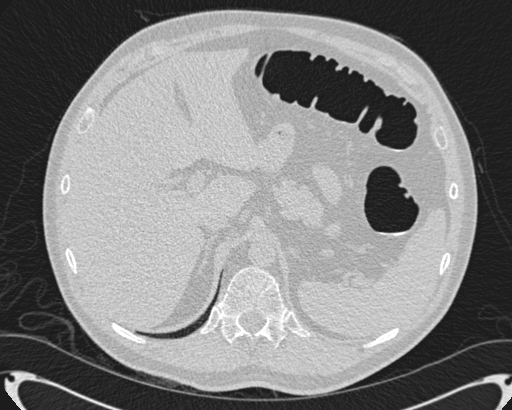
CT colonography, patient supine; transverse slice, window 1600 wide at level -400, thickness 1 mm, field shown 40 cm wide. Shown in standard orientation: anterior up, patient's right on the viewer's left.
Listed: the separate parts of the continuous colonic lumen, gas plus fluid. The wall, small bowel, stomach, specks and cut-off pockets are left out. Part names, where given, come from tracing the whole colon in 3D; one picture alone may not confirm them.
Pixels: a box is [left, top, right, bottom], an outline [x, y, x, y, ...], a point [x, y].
Height: about 18 cm above the top of the iliac crests. Colon lumen: 3 pieces.
Transverse colon, near the midline, at [256, 55, 265, 75]: 0.4 cm wide, gas only. Left colic (splenic) flexure running into the transverse colon, on the patient's left, at outline [278, 51, 307, 52, 310, 61, 317, 56, 327, 62, 332, 59, 337, 63, 336, 72, 346, 67, 349, 75, 357, 72, 365, 83, 370, 80, 386, 97, 404, 98, 401, 104, 409, 103, 415, 111, 412, 142, 404, 148, 379, 142, 376, 133, 383, 123, 380, 115, 366, 132, 362, 131, 359, 124, 368, 111, 367, 104, 351, 122, 316, 108, 317, 95, 309, 106, 304, 106, 296, 99, 289, 102, 278, 92, 269, 91, 263, 76, 270, 58]: 3.6 cm wide, no fluid. Descending colon near the left colic (splenic) flexure, on the patient's left, at [365, 167, 417, 231]: 3.3 cm wide, gas-filled; some tagged residue lies along the wall.